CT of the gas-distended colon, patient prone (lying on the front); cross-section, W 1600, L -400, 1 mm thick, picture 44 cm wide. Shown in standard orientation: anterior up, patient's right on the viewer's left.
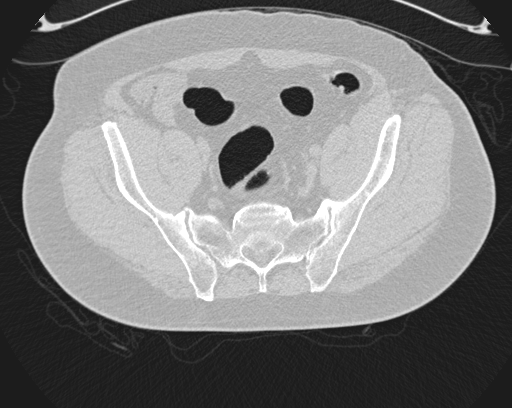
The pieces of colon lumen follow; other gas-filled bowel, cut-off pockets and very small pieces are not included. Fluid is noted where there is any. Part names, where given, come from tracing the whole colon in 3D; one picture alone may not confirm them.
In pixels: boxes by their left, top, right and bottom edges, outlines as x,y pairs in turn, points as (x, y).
The slice lies about 8 cm below the iliac crests. 5 separate pieces of colon lumen.
Colon, on the patient's right, at (l=184, t=88, r=233, b=124): 2.6 cm wide. Colon, near the midline, at outline (253,126,269,133,272,148,264,159,242,178,230,186,227,185,221,174,219,156,233,136): 3.2 cm wide. Colon, near the midline, at (l=247, t=172, r=267, b=187): 0.8 cm wide. Colon, on the patient's left, at (l=281, t=87, r=312, b=115): 2.2 cm wide. Colon, on the patient's left, at outline (344,73,351,74,356,79,358,83,357,88,346,92,346,88,344,85,337,85,332,82,337,75): 1.2 cm wide.
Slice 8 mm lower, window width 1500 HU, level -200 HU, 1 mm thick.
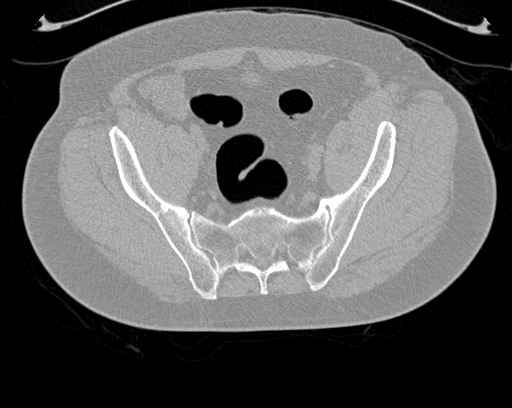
3 separate pieces of colon lumen.
Colon, on the patient's right, at (l=191, t=95, r=241, b=126): 2.3 cm wide. Colon, near the midline, at (l=216, t=135, r=286, b=201): 3.0 cm wide. Colon, on the patient's left, at (l=279, t=90, r=311, b=114): 2.0 cm wide.
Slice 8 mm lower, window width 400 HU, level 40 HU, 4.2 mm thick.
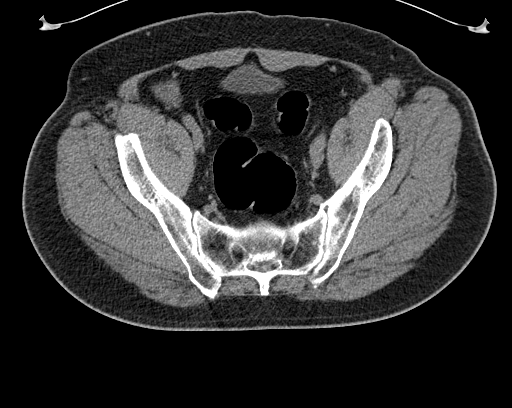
Colon lumen: 3 pieces.
Colon, near the midline, at (l=207, t=99, r=249, b=129): 2.3 cm wide. Colon, near the midline, at (l=214, t=139, r=294, b=208): 4.0 cm wide. Colon, on the patient's left, at (l=278, t=92, r=306, b=132): 1.9 cm wide.